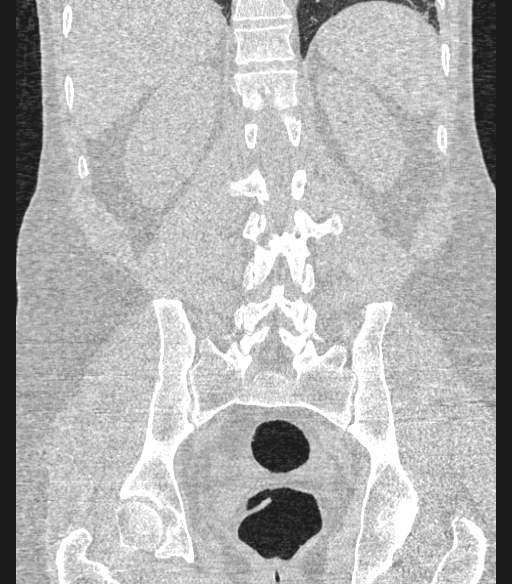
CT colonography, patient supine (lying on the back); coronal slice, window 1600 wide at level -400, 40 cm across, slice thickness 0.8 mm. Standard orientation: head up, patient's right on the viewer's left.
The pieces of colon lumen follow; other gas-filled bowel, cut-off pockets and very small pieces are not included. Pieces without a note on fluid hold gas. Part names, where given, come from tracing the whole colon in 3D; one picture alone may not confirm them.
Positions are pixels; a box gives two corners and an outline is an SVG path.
Colon lumen: 2 pieces.
1. Rectum, near the midline: x1=238 y1=488 x2=321 y2=558; 4.0 cm wide.
2. Colon, near the midline: x1=252 y1=420 x2=308 y2=471; 3.8 cm wide.